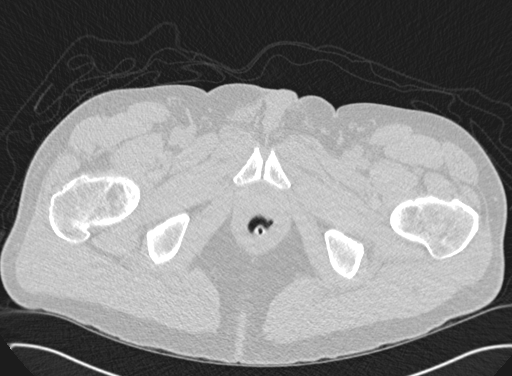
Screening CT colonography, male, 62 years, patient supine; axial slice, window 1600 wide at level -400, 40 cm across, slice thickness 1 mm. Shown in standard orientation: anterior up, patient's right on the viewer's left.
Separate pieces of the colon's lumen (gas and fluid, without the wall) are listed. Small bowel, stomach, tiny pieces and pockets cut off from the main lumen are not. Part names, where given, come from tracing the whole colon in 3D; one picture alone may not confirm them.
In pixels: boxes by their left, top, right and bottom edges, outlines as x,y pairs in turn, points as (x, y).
Height: about 19 cm below the iliac crests. Colon lumen: one piece.
1. Rectum, near the midline: (l=249, t=218, r=271, b=230); 0.5 cm wide; gas-filled, no fluid.